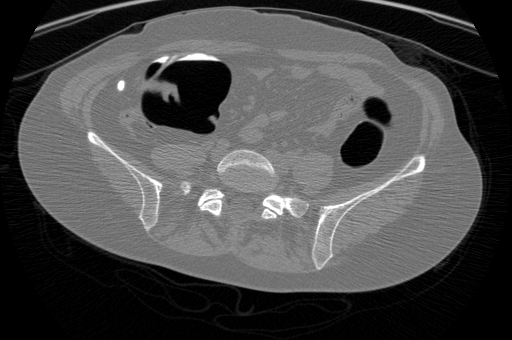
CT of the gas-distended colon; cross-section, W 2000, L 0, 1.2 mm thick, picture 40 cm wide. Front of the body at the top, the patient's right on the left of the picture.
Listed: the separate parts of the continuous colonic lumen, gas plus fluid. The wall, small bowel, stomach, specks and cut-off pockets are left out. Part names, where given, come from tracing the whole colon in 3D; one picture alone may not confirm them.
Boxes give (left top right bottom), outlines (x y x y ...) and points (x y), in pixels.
Patient prone: fluid settles along the front wall.
Height: about 3 cm below the iliac crests. 3 separate pieces of colon lumen.
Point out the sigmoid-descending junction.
On the patient's left, (341 122 381 165), 2.5 cm wide, gas-filled, no fluid.
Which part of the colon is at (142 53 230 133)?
Cecum near the ascending colon, 4.0 cm wide, 10% of it is fluid, contrast-tagged, about 920 HU, fluid at (154 53 219 67).
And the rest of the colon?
Transverse colon, on the patient's left, outline (372 98 380 100 385 105 390 116 387 122 381 122 376 118 370 117 368 115 365 110 365 104 367 100), 1.5 cm wide, gas-filled, no fluid.